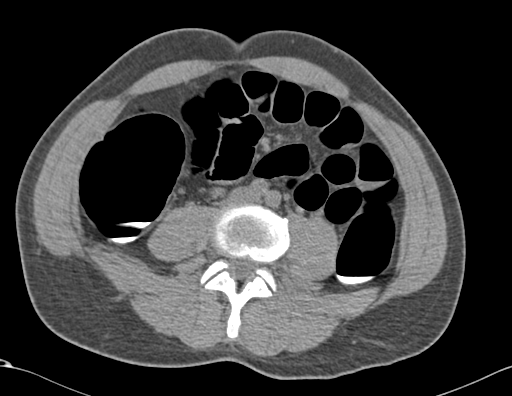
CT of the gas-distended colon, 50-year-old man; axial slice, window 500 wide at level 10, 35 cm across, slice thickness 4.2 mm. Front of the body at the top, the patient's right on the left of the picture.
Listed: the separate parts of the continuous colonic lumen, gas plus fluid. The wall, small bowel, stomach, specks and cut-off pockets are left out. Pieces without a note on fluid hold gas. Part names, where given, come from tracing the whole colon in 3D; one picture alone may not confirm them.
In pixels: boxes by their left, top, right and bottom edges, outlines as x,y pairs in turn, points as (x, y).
Position: supine (lying on the back), as the fluid layers on the posterior side.
Level: at the top of the iliac crests. Colon lumen: 3 pieces.
| Part | Side | Place | Width | Content |
| --- | --- | --- | --- | --- |
| ascending colon near the cecum | on the patient's right | (l=81, t=115, r=183, b=226) | 5.3 cm | under 5% fluid, contrast-tagged, about 520 HU, up to 4 mm deep, fluid at (l=128, t=221, r=150, b=226) |
| ascending colon | on the patient's right | outline (99,224,105,225,110,228,134,230,134,238,122,242,116,241,113,239,111,235,108,235,103,231) | 0.9 cm | about 30% fluid, tagged (650 HU), up to 5 mm deep, fluid at (l=113, t=235, r=134, b=242) |
| descending colon near the sigmoid colon | on the patient's left | (l=337, t=207, r=392, b=282) | 3.2 cm | fluid fills about 10%, tagged bright, near 830 HU, up to 6 mm deep, fluid at (l=338, t=274, r=373, b=282) |